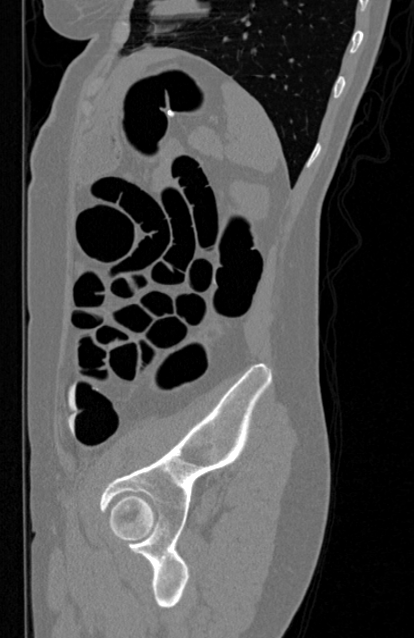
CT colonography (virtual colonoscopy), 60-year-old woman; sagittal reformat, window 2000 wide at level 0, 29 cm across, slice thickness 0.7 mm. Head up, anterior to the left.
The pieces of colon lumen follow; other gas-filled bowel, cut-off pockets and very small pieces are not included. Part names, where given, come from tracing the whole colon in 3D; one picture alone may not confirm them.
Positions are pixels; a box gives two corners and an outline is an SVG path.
Patient prone (face down): fluid settles along the anterior wall.
The plane lies 7 cm left of the midline. 5 separate pieces of colon lumen.
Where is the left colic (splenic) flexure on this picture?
Outline M174 70L192 79L201 100L193 109L173 110L168 91L164 89V107L159 106L158 109L166 118L165 130L156 142L155 151L143 152L128 139L125 131L126 95L142 79Z, 2.9 cm wide, gas-filled; some tagged residue lies along the wall.
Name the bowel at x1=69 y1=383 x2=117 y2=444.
Sigmoid colon, 3.2 cm wide, 15% of it is fluid, tagged bright, near 580 HU, up to 8 mm deep, fluid at x1=69 y1=386 x2=79 y2=434.
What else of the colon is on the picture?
Transverse colon, x1=76 y1=205 x2=133 y2=261, 3.7 cm wide, gas only.
Junction of the sigmoid and descending colon, x1=157 y1=344 x2=206 y2=388, 2.2 cm wide, gas only.
Descending colon, x1=214 y1=218 x2=262 y2=316, 2.8 cm wide, gas-filled, no fluid.